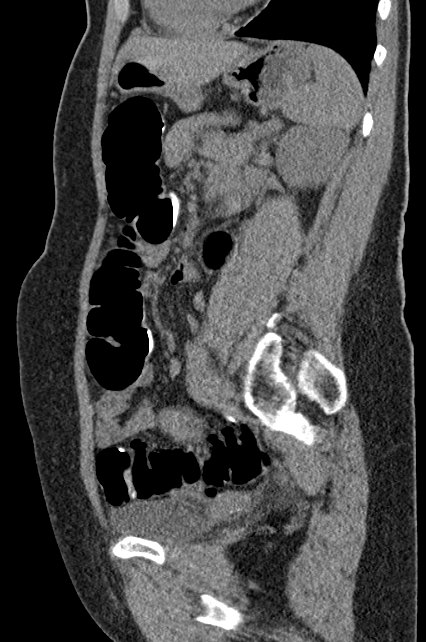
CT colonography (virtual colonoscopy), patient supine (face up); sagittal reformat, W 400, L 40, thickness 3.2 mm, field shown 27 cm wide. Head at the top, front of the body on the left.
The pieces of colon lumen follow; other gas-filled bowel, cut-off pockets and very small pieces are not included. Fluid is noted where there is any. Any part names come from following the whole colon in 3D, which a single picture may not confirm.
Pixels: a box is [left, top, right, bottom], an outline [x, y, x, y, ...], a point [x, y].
The plane lies 4 cm left of the midline. Colon lumen: 6 pieces.
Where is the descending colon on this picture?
[209, 235, 226, 263], 1.0 cm wide.
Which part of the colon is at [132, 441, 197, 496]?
Sigmoid colon, 1.6 cm wide.
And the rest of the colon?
Transverse colon, [87, 251, 152, 387], 2.5 cm wide, under 5% fluid, tagged bright, near 520 HU, up to 5 mm deep, fluid at [145, 330, 152, 354].
Sigmoid colon, [97, 450, 127, 502], 1.5 cm wide.
Transverse colon, outline [138, 99, 153, 107, 162, 124, 158, 155, 149, 164, 157, 169, 160, 190, 152, 198, 177, 204, 176, 230, 166, 231, 159, 241, 146, 239, 139, 230, 141, 211, 128, 220, 128, 214, 115, 213, 109, 200, 103, 137, 113, 112], 3.5 cm wide, under 5% fluid, contrast-tagged, about 640 HU, up to 5 mm deep, fluid at [170, 200, 177, 224].
Sigmoid colon, outline [227, 428, 229, 428, 230, 435, 237, 447, 245, 445, 242, 436, 249, 435, 253, 438, 258, 470, 248, 479, 238, 482, 235, 480, 233, 466, 226, 462, 225, 477, 220, 478, 218, 485, 206, 480, 204, 476, 205, 468, 215, 455, 215, 441, 220, 443, 223, 450, 229, 449, 228, 436, 224, 430], 1.7 cm wide.